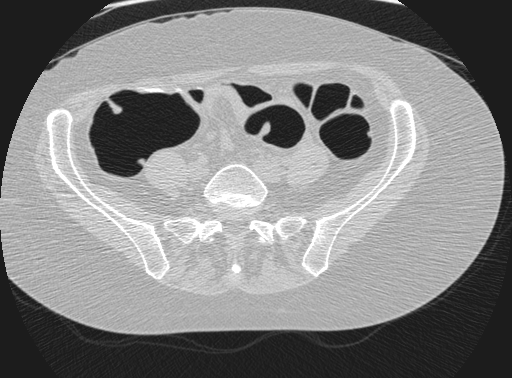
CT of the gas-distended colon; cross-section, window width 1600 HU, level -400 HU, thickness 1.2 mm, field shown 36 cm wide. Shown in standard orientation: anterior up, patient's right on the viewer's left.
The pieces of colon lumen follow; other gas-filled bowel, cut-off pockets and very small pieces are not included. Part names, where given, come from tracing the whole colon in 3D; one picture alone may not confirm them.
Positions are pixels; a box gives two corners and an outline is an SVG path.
The fluid lies against the front wall of the bowel, so the patient is prone (lying on the front).
The slice lies about 3 cm below the top of the iliac crests. The open lumen of the colon shows in 7 places.
| Part | Side | Place | Width | Content |
| --- | --- | --- | --- | --- |
| cecum-ascending junction | on the patient's right | x1=90 y1=87 x2=199 y2=176 | 4.3 cm | 5% of it is fluid, tagged bright, near 200 HU, up to 6 mm deep, fluid at x1=134 y1=87 x2=179 y2=94 |
| cecum | on the patient's right | x1=189 y1=90 x2=202 y2=101 | 0.7 cm | gas only |
| sigmoid colon | near the midline | outline M232 84L238 86H252L258 88L269 95L271 98L255 103L250 106L244 102L239 92Z | 1.3 cm | gas-filled, no fluid |
| sigmoid colon | near the midline | outline M272 106H286L300 116L304 129L300 138L293 145L283 147L264 140V136L271 131L269 120L263 122L256 133L246 130L245 125L253 114Z | 2.3 cm | gas-filled, no fluid |
| transverse colon | on the patient's left | x1=294 y1=84 x2=311 y2=106 | 1.0 cm | filled with gas |
| transverse colon | on the patient's left | x1=312 y1=84 x2=348 y2=119 | 1.8 cm | filled with gas |
| junction of the sigmoid and descending colon | on the patient's left | x1=320 y1=114 x2=370 y2=158 | 2.9 cm | filled with gas |